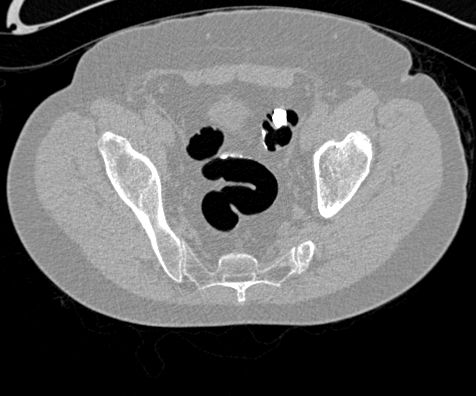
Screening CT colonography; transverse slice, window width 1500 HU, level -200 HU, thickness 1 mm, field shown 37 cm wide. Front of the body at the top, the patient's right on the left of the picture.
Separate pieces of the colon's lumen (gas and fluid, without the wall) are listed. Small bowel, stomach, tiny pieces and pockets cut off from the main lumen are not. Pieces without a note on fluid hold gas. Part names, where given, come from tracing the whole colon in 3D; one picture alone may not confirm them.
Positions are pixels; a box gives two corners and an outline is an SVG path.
The fluid lies against the front wall of the bowel, so the patient is prone (face down).
The slice lies about 10 cm below the top of the iliac crests. 2 separate pieces of colon lumen.
1. Colon, near the midline: outline M226 153H239L246 160L262 165L276 181V194L265 209L254 213H243L230 202L229 208L237 216V221L230 229L222 230L205 217L202 210L205 196L212 191L221 192L225 187L239 186L253 191L257 187L249 181L226 180L223 176L211 179L204 175L203 167Z; 2.1 cm wide; 5% of it is fluid, tagged (270 HU), up to 5 mm deep, fluid at x1=218 y1=153 x2=244 y2=159.
2. Colon, on the patient's left: outline M275 109H282L286 113L288 110L293 111L296 114L297 121L293 125L290 121H288L286 118L285 119L286 126L289 128L291 133L289 140L283 145L275 143L273 145L274 150H270L268 149L265 141L266 135L269 132L264 128L263 123L266 121L274 131L276 130L273 125V120L267 116L269 114L271 117Z; 1.7 cm wide; about 30% fluid, tagged (2590 HU), up to 17 mm deep, fluid at x1=272 y1=109 x2=286 y2=130.